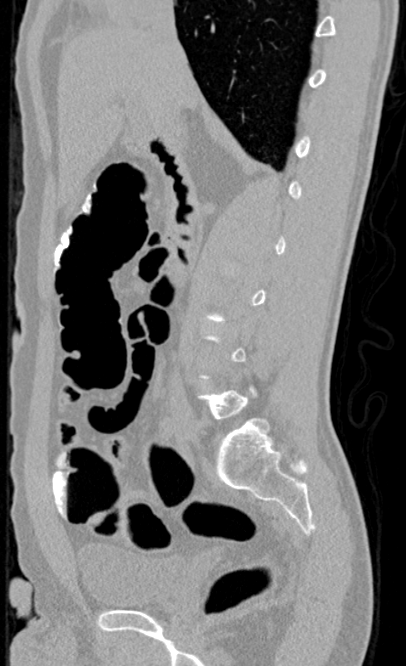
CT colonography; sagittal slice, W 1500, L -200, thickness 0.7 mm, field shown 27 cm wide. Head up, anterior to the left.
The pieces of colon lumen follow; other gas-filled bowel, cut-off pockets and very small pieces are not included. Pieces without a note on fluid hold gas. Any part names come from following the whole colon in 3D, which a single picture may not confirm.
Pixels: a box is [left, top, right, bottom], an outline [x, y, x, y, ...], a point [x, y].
The fluid lies against the front wall of the bowel, so the patient is prone (face down).
The plane lies 3 cm right of the midline. Colon lumen: 7 pieces.
1. Cecum: [53, 448, 118, 523]; 3.0 cm wide; fluid fills about 25%, tagged (640 HU), up to 12 mm deep, fluid at [57, 452, 71, 467] and [53, 472, 70, 517].
2. Transverse colon: outline [121, 163, 139, 171, 144, 180, 138, 197, 144, 203, 147, 234, 141, 246, 107, 278, 119, 307, 117, 322, 126, 355, 123, 376, 114, 387, 87, 389, 63, 370, 64, 361, 68, 357, 80, 359, 81, 352, 66, 350, 62, 345, 65, 327, 61, 312, 70, 306, 61, 303, 64, 294, 56, 289, 55, 249, 62, 243, 62, 233, 73, 226, 78, 216, 91, 214, 82, 207, 103, 171]; 4.3 cm wide; fluid fills about 5%, tagged (1130 HU), fluid at [82, 186, 97, 212] and [54, 227, 72, 266].
3. Cecum: [95, 514, 116, 534]; 0.8 cm wide.
4. Sigmoid colon: [129, 504, 169, 547]; 2.1 cm wide.
5. Sigmoid colon: [150, 446, 193, 506]; 2.4 cm wide.
6. Rectosigmoid region: [183, 503, 254, 540]; 2.1 cm wide.
7. Rectum: outline [243, 570, 259, 570, 264, 574, 265, 572, 267, 584, 258, 592, 241, 599, 230, 607, 218, 612, 207, 613, 206, 604, 215, 583, 231, 572]; 1.9 cm wide.